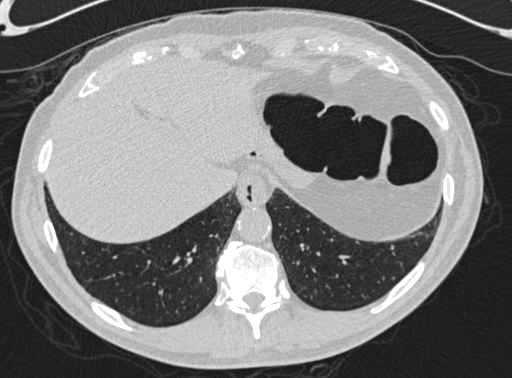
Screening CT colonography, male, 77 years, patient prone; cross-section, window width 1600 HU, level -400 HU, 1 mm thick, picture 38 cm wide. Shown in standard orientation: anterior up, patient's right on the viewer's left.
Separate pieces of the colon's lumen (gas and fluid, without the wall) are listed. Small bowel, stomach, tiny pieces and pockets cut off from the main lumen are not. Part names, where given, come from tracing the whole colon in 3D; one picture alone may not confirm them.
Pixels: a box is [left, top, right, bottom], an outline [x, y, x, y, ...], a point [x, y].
Level: about 23 cm above the top of the iliac crests. 2 separate pieces of colon lumen.
1. Loop of colon, on the patient's left: [264, 95, 385, 179]; 4.1 cm wide; no fluid.
2. Loop of colon, on the patient's left: [387, 116, 437, 184]; 3.4 cm wide; no fluid.